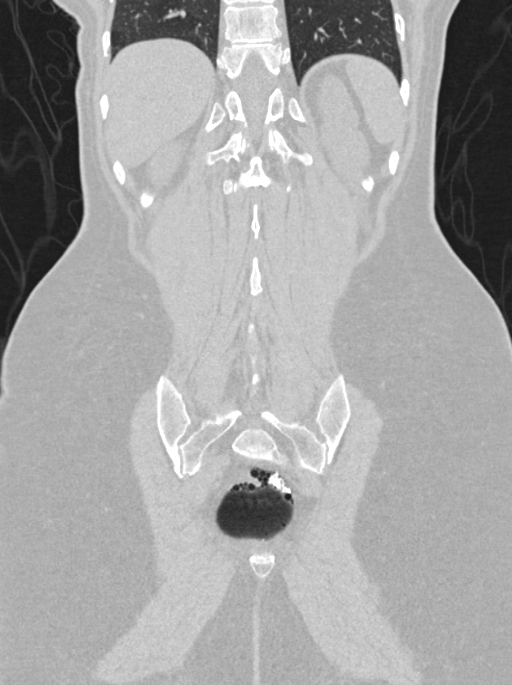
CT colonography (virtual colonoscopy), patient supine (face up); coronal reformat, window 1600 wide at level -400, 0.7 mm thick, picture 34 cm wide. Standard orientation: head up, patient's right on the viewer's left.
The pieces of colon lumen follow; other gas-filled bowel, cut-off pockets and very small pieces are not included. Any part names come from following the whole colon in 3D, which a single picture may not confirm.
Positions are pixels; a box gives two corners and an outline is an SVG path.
The open lumen of the colon shows in one place.
1. Rectosigmoid region, near the midline: x1=217 y1=471 x2=293 y2=534; 3.0 cm wide; a trace of fluid.